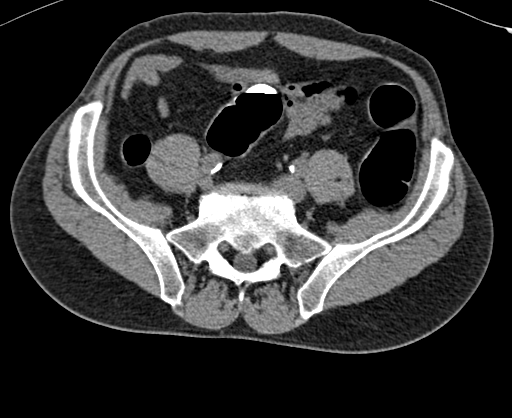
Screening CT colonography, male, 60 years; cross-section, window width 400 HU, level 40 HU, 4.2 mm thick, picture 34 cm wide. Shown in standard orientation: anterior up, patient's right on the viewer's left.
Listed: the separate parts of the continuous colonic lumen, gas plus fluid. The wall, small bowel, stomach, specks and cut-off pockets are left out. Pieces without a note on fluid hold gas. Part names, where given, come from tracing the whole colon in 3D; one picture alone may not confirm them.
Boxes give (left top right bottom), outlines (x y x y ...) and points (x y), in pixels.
Patient prone: fluid settles along the anterior wall.
Level: about 4 cm below the top of the iliac crests. 3 separate pieces of colon lumen.
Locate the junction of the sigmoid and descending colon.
On the patient's left, (361 131 413 202), 2.5 cm wide.
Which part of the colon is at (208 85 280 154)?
Sigmoid colon, 2.6 cm wide, about 10% fluid, tagged (1570 HU), up to 7 mm deep, fluid at (245 85 275 95).
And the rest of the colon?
Sigmoid colon, on the patient's left, (371 87 412 125), 2.2 cm wide.
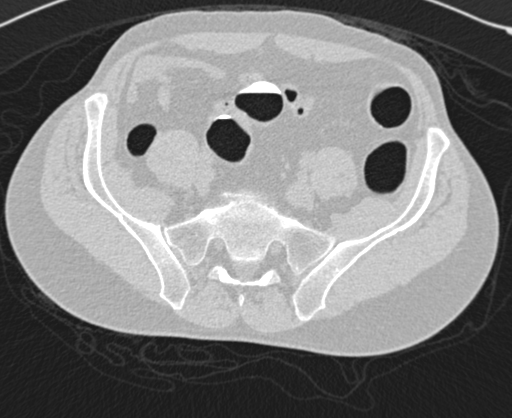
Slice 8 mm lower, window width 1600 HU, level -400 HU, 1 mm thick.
The open lumen of the colon shows in 4 places.
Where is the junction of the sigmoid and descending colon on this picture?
On the patient's left, (365 142 405 191), 2.6 cm wide.
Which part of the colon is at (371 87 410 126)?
Sigmoid colon, 2.4 cm wide.
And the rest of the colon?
Sigmoid colon near the rectum, near the midline, (207 119 249 160), 2.2 cm wide, gas-filled; some tagged residue lies along the wall.
Sigmoid colon, near the midline, (236 82 281 120), 2.5 cm wide, about 30% fluid, tagged (1110 HU), up to 9 mm deep, fluid at (240 82 280 94).
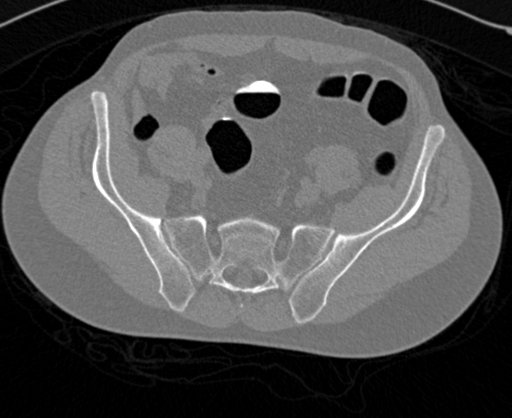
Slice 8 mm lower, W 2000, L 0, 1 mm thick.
Colon lumen: 6 pieces.
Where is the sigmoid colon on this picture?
Sigmoid colon near the rectum, near the midline, (206 121 250 172), 2.5 cm wide; near the midline, (234 81 279 117), 2.4 cm wide, about 30% fluid, tagged (1110 HU), up to 9 mm deep, fluid at (237 81 278 94); on the patient's left, (319 77 345 95), 1.1 cm wide; on the patient's left, outline (355 72 361 72 362 75 368 76 371 79 369 85 360 100 353 99 349 96), 1.1 cm wide; on the patient's left, (368 81 405 124), 2.2 cm wide.
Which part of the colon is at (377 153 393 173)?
Junction of the sigmoid and descending colon, 1.1 cm wide.